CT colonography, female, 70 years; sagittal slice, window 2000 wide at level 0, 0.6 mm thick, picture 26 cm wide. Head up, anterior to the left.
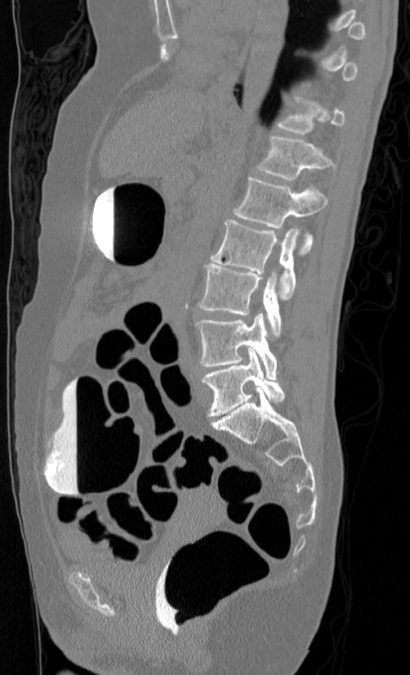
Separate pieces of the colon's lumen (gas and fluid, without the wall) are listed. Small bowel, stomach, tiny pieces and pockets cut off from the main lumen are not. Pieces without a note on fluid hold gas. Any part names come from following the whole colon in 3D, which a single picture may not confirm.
In pixels: boxes by their left, top, right and bottom edges, outlines as x,y pairs in turn, points as (x, y).
Patient prone (face down): fluid settles along the anterior wall.
The plane lies 1 cm left of the midline. Colon lumen: 6 pieces.
1. Loop of colon: (l=44, t=377, r=138, b=493); 4.7 cm wide; fluid fills about 35%, tagged bright, near 780 HU, up to 24 mm deep, fluid at (l=44, t=379, r=81, b=493).
2. Loop of colon: (l=92, t=184, r=164, b=264); 4.6 cm wide; fluid fills about 30%, contrast-tagged, about 1740 HU, up to 18 mm deep, fluid at (l=92, t=187, r=119, b=261).
3. Rectum: outline (214,532,234,534,243,540,267,564,267,573,219,598,207,612,194,614,175,627,165,627,155,612,155,590,162,570,178,550); 4.0 cm wide; 15% of it is fluid, contrast-tagged, about 890 HU, up to 15 mm deep, fluid at (l=155, t=563, r=178, b=627).
4. Loop of colon: outline (191,436,200,442,205,440,204,436,208,436,224,448,226,457,221,461,214,455,207,457,207,462,212,468,209,483,201,481,196,486,181,485,179,487,175,471,176,468,182,468,187,462,182,455,182,451,185,449,186,440); 1.6 cm wide.
5. Loop of colon: outline (230,467,236,467,242,472,254,473,260,483,258,491,251,493,241,501,242,503,252,503,247,515,241,522,236,522,230,518,228,515,230,502,221,496,219,491,219,477,226,468); 2.0 cm wide.
6. Loop of colon: (l=249, t=503, r=289, b=557); 2.4 cm wide.